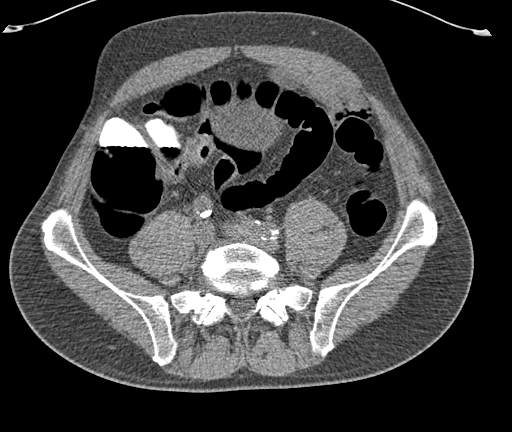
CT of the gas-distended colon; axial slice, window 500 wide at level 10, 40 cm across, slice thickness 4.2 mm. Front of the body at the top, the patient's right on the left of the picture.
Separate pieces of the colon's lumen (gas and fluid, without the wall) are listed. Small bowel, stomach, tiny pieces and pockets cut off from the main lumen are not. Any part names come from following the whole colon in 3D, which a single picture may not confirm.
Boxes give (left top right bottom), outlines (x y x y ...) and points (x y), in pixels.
Position: prone, as the fluid layers on the front side.
Height: about 4 cm below the iliac crests. 9 separate pieces of colon lumen.
Ascending colon near the cecum, on the patient's right, at (92 118 160 211): 4.0 cm wide, fluid fills about 25%, contrast-tagged, about 750 HU, up to 25 mm deep, fluid at (101 118 146 149). Ascending colon, on the patient's right, at outline (104 209 105 211 114 214 137 217 141 220 139 222 140 223 133 231 127 234 115 234 110 231 102 222 102 213): 1.6 cm wide, gas-filled, no fluid. Cecum, on the patient's right, at (160 122 177 152): 1.2 cm wide, fluid-filled, almost no gas, contrast-tagged, about 760 HU. Sigmoid colon, on the patient's right, at (165 86 198 114): 2.0 cm wide, no fluid. Sigmoid colon, near the midline, at (211 83 228 101): 1.2 cm wide, gas-filled, no fluid. Sigmoid colon, on the patient's left, at outline (284 93 305 98 312 103 313 110 323 112 331 130 327 151 313 169 283 193 274 194 260 206 232 208 224 202 226 192 250 183 267 187 268 181 283 171 296 137 314 129 312 125 303 126 306 116 294 126 288 115 277 111): 2.5 cm wide, gas only. Sigmoid colon, near the midline, at (257 84 276 105): 1.3 cm wide, filled with gas. Sigmoid colon, on the patient's left, at outline (351 118 363 122 370 130 372 140 379 144 381 157 377 162 369 163 357 160 357 152 355 150 347 150 338 142 337 131): 2.3 cm wide, filled with gas. Junction of the sigmoid and descending colon, on the patient's left, at (349 192 385 234): 2.2 cm wide, gas-filled, no fluid.